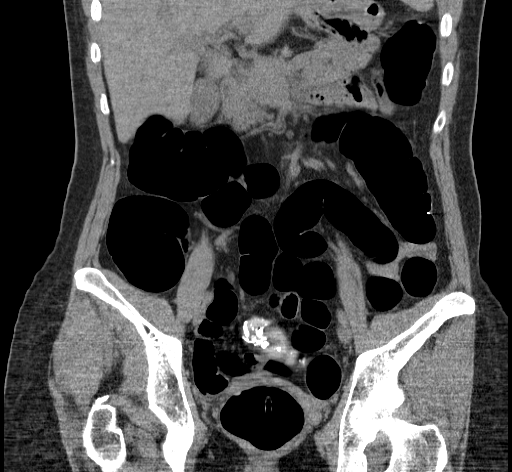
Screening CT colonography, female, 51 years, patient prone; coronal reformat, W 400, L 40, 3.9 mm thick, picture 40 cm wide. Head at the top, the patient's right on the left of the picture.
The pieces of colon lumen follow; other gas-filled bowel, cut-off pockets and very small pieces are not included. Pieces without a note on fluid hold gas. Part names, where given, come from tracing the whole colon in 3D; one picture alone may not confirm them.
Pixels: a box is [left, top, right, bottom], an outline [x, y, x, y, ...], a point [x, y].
The open lumen of the colon shows in 9 places.
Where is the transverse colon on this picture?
Transverse colon running into the hepatic flexure, on the patient's right, [128, 120, 243, 200], 4.0 cm wide; on the patient's left, outline [330, 119, 343, 119, 336, 136, 328, 135, 326, 125, 323, 126, 321, 131, 319, 129, 319, 122, 321, 121, 325, 124], 1.1 cm wide; on the patient's left, outline [355, 116, 389, 123, 408, 144, 410, 156, 406, 159, 419, 162, 425, 180, 420, 195, 429, 198, 425, 214, 434, 227, 427, 241, 406, 239, 390, 220, 355, 160, 342, 151, 341, 136], 4.2 cm wide; splenic flexure running into the transverse colon, on the patient's left, [383, 26, 433, 102], 3.6 cm wide.
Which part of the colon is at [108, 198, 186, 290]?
Ascending colon near the cecum, 4.2 cm wide.
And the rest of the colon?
Rectum, near the midline, [221, 388, 302, 448], 4.5 cm wide.
Sigmoid colon, near the midline, outline [256, 317, 271, 321, 278, 327, 278, 341, 287, 348, 286, 350, 273, 352, 254, 346, 245, 340, 243, 328, 247, 321], 2.3 cm wide, filled with fluid, contrast-tagged, about 270 HU.
Sigmoid colon, on the patient's left, [308, 356, 339, 397], 2.5 cm wide.
Junction of the sigmoid and descending colon, on the patient's left, [402, 259, 435, 295], 2.5 cm wide.